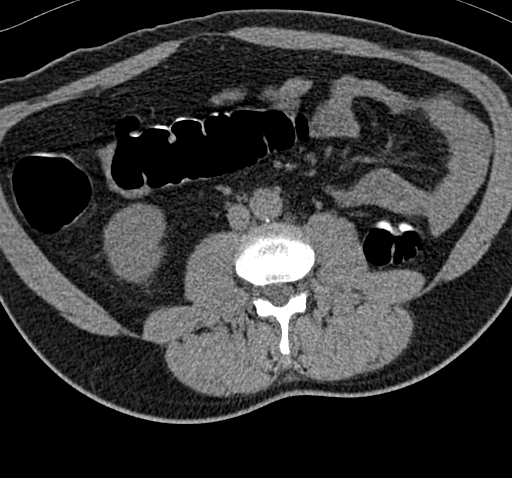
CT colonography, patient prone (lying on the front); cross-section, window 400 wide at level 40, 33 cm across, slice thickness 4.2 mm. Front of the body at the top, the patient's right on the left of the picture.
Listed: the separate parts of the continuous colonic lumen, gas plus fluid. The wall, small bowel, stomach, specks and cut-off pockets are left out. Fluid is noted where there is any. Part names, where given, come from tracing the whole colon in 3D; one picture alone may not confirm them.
Positions are pixels; a box gives two corners and an outline is an SVG path.
Level: about 5 cm above the iliac crests. 5 separate pieces of colon lumen.
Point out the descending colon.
On the patient's left, x1=365 y1=230 x2=390 y2=262, 1.5 cm wide; on the patient's left, x1=395 y1=234 x2=414 y2=261, 0.7 cm wide.
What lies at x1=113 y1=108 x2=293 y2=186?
Transverse colon, 3.0 cm wide, gas-filled; some tagged residue lies along the wall.
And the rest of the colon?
Ascending colon, on the patient's right, x1=14 y1=153 x2=89 y2=230, 4.1 cm wide, about 5% fluid, untagged (70 HU), up to 4 mm deep, fluid at x1=31 y1=153 x2=60 y2=159.
Transverse colon, on the patient's right, x1=118 y1=119 x2=136 y2=132, 0.6 cm wide.